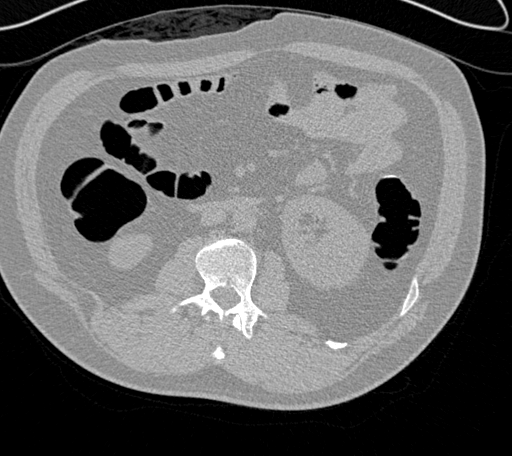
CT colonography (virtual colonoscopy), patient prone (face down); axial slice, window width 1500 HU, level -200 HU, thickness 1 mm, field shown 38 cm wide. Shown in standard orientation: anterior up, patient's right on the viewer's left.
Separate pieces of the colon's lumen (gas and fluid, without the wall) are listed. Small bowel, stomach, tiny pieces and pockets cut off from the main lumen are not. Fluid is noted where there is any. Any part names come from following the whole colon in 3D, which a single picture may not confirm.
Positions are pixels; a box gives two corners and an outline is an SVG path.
Level: about 7 cm above the top of the iliac crests. Colon lumen: 6 pieces.
Ascending colon, on the patient's right, at outline M86 158H95L102 163L85 175L72 190L71 195L66 197L61 189V182L66 170L75 162Z: 1.4 cm wide. Ascending colon near the right colic (hepatic) flexure, on the patient's right, at x1=72 y1=169 x2=145 y2=240: 4.0 cm wide. Transverse colon, on the patient's right, at x1=120 y1=88 x2=156 y2=112: 1.6 cm wide. Transverse colon, on the patient's right, at x1=158 y1=84 x2=172 y2=100: 0.8 cm wide. Transverse colon, on the patient's right, at x1=179 y1=82 x2=190 y2=94: 0.7 cm wide. Descending colon, on the patient's left, at x1=372 y1=178 x2=420 y2=258: 2.4 cm wide.